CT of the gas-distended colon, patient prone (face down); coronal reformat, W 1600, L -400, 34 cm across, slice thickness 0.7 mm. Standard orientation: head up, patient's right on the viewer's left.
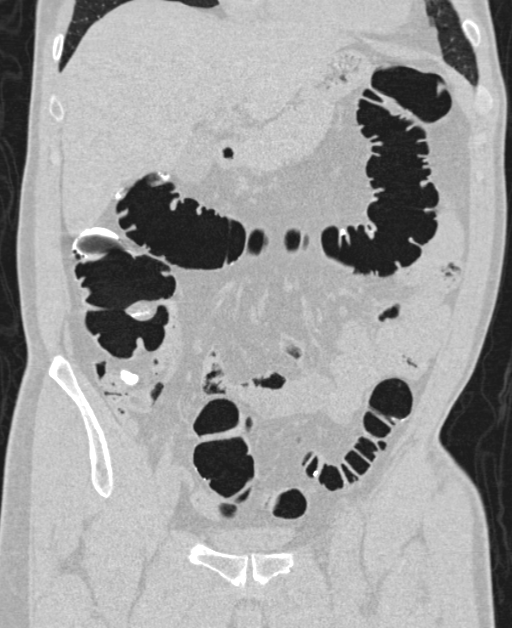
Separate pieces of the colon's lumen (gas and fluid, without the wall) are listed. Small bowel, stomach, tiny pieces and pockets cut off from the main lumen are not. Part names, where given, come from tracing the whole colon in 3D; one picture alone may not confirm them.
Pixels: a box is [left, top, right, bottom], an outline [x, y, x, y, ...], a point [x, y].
Colon lumen: 14 pieces.
1. Cecum, on the patient's right: outline [94, 228, 115, 234, 123, 245, 119, 248, 134, 260, 145, 255, 168, 267, 159, 271, 174, 281, 167, 298, 138, 299, 122, 310, 135, 321, 145, 322, 155, 316, 159, 306, 164, 307, 167, 320, 155, 349, 148, 350, 138, 335, 129, 356, 113, 355, 99, 342, 101, 334, 93, 333, 87, 326, 88, 312, 108, 309, 86, 300, 92, 292, 82, 286, 86, 277, 78, 277, 75, 271, 77, 265, 102, 260, 108, 253, 103, 250, 76, 257, 73, 245, 78, 234]; 3.4 cm wide; gas-filled; some tagged residue lies along the wall.
2. Transverse colon near the hepatic flexure, on the patient's right: outline [146, 176, 151, 187, 171, 183, 169, 192, 178, 194, 168, 204, 171, 211, 188, 198, 198, 204, 197, 215, 204, 208, 213, 210, 215, 216, 225, 217, 229, 224, 238, 222, 244, 231, 244, 242, 236, 259, 228, 263, 226, 255, 221, 266, 210, 269, 185, 267, 171, 263, 164, 254, 150, 252, 145, 242, 138, 244, 129, 237, 127, 233, 137, 226, 132, 223, 124, 229, 120, 225, 129, 209, 118, 212, 117, 205]; 3.5 cm wide; no fluid.
3. Sigmoid colon, on the patient's right: [194, 400, 237, 434]; 2.1 cm wide; gas-filled, no fluid.
4. Sigmoid colon, on the patient's right: [194, 439, 253, 496]; 2.9 cm wide; no fluid.
5. Transverse colon, near the midline: [249, 231, 262, 252]; 0.9 cm wide; no fluid.
6. Sigmoid colon, near the midline: [274, 490, 305, 518]; 1.7 cm wide; gas only.
7. Transverse colon, on the patient's left: [286, 231, 299, 248]; 0.8 cm wide; filled with gas.
8. Sigmoid colon, on the patient's left: outline [325, 464, 327, 466, 333, 466, 337, 470, 342, 481, 340, 487, 338, 486, 335, 489, 331, 490, 326, 486, 324, 482, 320, 481, 319, 477, 322, 473]; 1.1 cm wide; no fluid.
9. Transverse colon near the left colic (splenic) flexure, on the patient's left: outline [361, 100, 409, 121, 405, 131, 423, 131, 415, 142, 425, 142, 427, 153, 416, 156, 429, 174, 418, 185, 432, 183, 437, 193, 436, 203, 421, 209, 435, 215, 433, 235, 423, 243, 409, 236, 418, 257, 408, 265, 394, 260, 387, 275, 355, 271, 327, 254, 322, 242, 329, 227, 336, 228, 339, 248, 343, 236, 351, 244, 348, 227, 362, 226, 371, 241, 378, 230, 368, 208, 385, 188, 372, 186, 366, 168, 372, 155, 381, 156, 372, 148, 384, 142, 362, 133]; 3.2 cm wide; gas only.
10. Sigmoid colon, on the patient's left: [345, 451, 368, 473]; 0.8 cm wide; gas-filled, no fluid.
11. Sigmoid colon, on the patient's left: [355, 437, 376, 459]; 0.9 cm wide; filled with gas.
12. Sigmoid colon, on the patient's left: outline [368, 412, 389, 428, 385, 435, 378, 436, 366, 429, 364, 417]; 1.0 cm wide; no fluid.
13. Sigmoid colon, on the patient's left: [370, 379, 411, 417]; 2.3 cm wide; gas-filled, no fluid.
14. Left colic (splenic) flexure, on the patient's left: outline [396, 67, 438, 75, 441, 80, 436, 81, 436, 95, 447, 92, 450, 98, 448, 110, 434, 120, 424, 120, 410, 108, 402, 106, 393, 96, 384, 94, 372, 85, 375, 72]; 2.5 cm wide; no fluid.